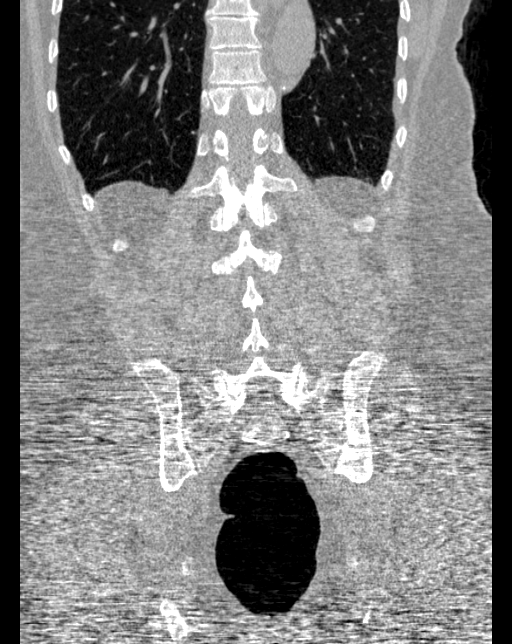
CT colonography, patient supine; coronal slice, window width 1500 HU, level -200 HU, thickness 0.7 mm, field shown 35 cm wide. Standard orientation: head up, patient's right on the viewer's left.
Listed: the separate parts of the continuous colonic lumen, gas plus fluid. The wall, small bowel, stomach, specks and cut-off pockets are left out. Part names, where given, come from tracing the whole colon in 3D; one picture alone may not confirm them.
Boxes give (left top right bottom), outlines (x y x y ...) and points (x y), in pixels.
The open lumen of the colon shows in one place.
Colonic loop, near the midline, at (216 452 319 613): 6.6 cm wide, gas, with bright residue at its wall.